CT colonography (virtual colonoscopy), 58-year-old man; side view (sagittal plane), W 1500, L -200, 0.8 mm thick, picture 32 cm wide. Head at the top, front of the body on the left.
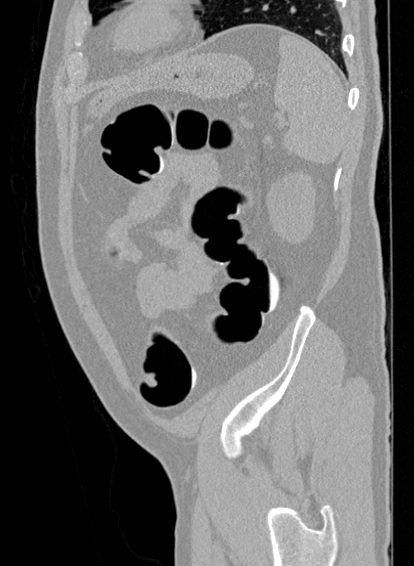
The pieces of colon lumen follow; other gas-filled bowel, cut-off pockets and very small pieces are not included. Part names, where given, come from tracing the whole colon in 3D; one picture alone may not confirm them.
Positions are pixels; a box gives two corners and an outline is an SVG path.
Position: supine (face up), as the fluid layers on the posterior side.
The plane lies 10 cm left of the midline. Colon lumen: 5 pieces.
Left colic (splenic) flexure running into the transverse colon at x1=101 y1=104 x2=170 y2=182: 3.6 cm wide, under 5% fluid, contrast-tagged, about 500 HU, up to 5 mm deep, fluid at x1=157 y1=158 x2=163 y2=171. Sigmoid colon at x1=141 y1=336 x2=196 y2=405: 2.8 cm wide, under 5% fluid, tagged (540 HU), up to 5 mm deep, fluid at x1=191 y1=369 x2=196 y2=384. Left colic (splenic) flexure at x1=177 y1=111 x2=207 y2=148: 2.3 cm wide, filled with gas. Descending colon near the sigmoid colon at outline M221 187L240 197L235 211L226 216L239 224L241 236L235 242L261 261L278 285L275 306L259 311L264 315L257 333L246 341L221 339L215 324L219 316L229 314L220 302L222 290L232 282L245 287L251 280L248 276L232 277L227 267L230 259L220 261L209 256L205 251L209 238L198 234L192 226L197 203Z: 2.7 cm wide, 5% of it is fluid, tagged bright, near 590 HU, up to 9 mm deep, fluid at x1=267 y1=272 x2=278 y2=310. Left colic (splenic) flexure at x1=209 y1=121 x2=230 y2=147: 1.7 cm wide, no fluid.